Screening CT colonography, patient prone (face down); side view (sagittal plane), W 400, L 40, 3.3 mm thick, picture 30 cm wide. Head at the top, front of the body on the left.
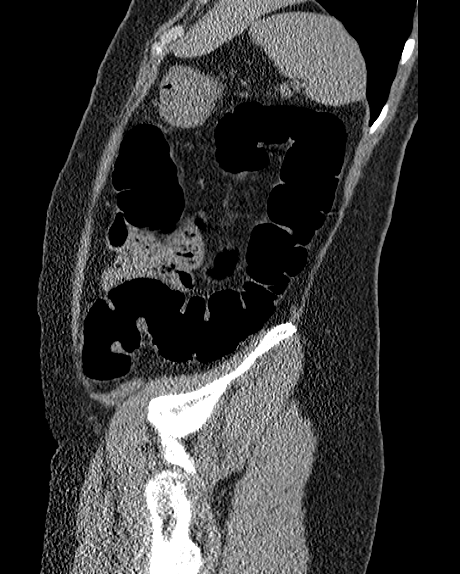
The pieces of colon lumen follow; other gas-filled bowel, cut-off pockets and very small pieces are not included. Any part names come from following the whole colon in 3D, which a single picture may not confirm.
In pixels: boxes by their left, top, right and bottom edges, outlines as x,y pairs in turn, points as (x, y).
The plane lies 9 cm left of the midline. The open lumen of the colon shows in 4 places.
1. Descending colon near the sigmoid colon: outline (141,279,180,294,181,316,192,299,202,300,206,324,218,292,236,292,246,312,243,294,252,294,250,284,272,296,272,309,232,349,207,360,196,350,181,360,163,355,147,318,138,315,133,321,138,343,129,350,114,338,106,347,109,355,126,357,125,371,90,376,84,361,90,311,102,301,115,313,112,291); 2.7 cm wide; gas-filled, no fluid.
2. Transverse colon: (l=114, t=126, r=182, b=227); 3.3 cm wide; no fluid.
3. Descending colon running into the splenic flexure: outline (244,105,322,113,335,118,343,129,342,159,338,171,332,174,336,182,330,204,327,210,317,210,323,218,304,242,288,224,274,221,269,211,273,190,288,184,282,178,282,168,298,140,290,131,283,139,256,141,255,148,266,157,262,166,232,170,220,160,219,124); 3.2 cm wide; filled with gas.
4. Descending colon: (l=248, t=225, r=305, b=284); 2.8 cm wide; gas only.